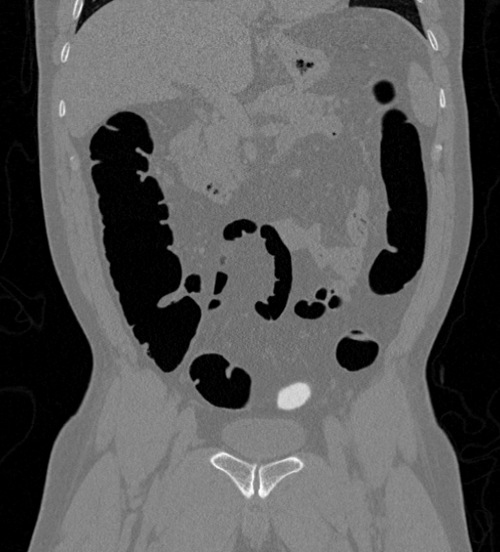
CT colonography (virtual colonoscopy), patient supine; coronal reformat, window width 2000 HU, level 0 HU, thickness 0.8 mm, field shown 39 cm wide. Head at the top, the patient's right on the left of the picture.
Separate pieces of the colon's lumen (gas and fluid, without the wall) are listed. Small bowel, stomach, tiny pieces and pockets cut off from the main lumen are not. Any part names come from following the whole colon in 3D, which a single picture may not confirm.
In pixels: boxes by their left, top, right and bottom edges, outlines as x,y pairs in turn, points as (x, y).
6 separate pieces of colon lumen.
Stretch from the ascending colon to the cecum, on the patient's right, at outline (124,112,139,116,146,125,152,149,147,153,138,145,134,148,147,162,145,171,137,169,135,173,141,182,148,176,153,178,160,189,163,198,156,203,166,206,167,217,158,222,167,224,171,231,171,244,165,248,180,265,178,286,155,304,164,308,187,296,200,310,185,352,169,371,162,370,148,354,149,343,141,343,135,336,135,325,129,324,124,313,106,255,106,226,92,175,92,168,101,162,91,158,93,136,102,126,118,131,107,122): 4.9 cm wide, no fluid. Sigmoid colon near the rectum, near the midline, at (l=190, t=354, r=250, b=408): 2.3 cm wide, filled with gas. Sigmoid colon, on the patient's left, at (l=277, t=381, r=310, b=410): 1.9 cm wide, filled with fluid, tagged bright, near 640 HU. Junction of the sigmoid and descending colon, on the patient's left, at (l=337, t=338, r=377, b=370): 2.3 cm wide, gas only. Descending colon, on the patient's left, at outline (393,110,399,111,405,117,403,122,412,125,417,133,426,195,424,243,422,260,413,276,394,292,378,293,370,285,371,268,383,250,398,251,388,242,387,218,392,209,381,168,383,120): 3.2 cm wide, filled with gas. Descending colon near the splenic flexure, on the patient's left, at (l=374, t=82, r=393, b=102): 1.4 cm wide, no fluid.